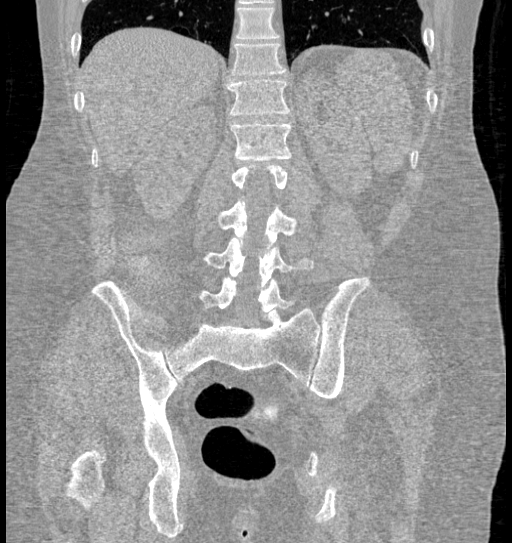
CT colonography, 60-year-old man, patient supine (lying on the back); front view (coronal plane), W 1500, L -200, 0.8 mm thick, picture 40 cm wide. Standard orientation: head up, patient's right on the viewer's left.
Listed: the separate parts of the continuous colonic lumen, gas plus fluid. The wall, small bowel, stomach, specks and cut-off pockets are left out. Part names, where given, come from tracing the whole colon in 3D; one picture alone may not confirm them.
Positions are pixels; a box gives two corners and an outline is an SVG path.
2 separate pieces of colon lumen.
1. Rectosigmoid region: x1=195 y1=383 x2=252 y2=417; 2.4 cm wide; filled with gas.
2. Rectum, near the midline: x1=202 y1=426 x2=274 y2=478; 3.5 cm wide; gas only.